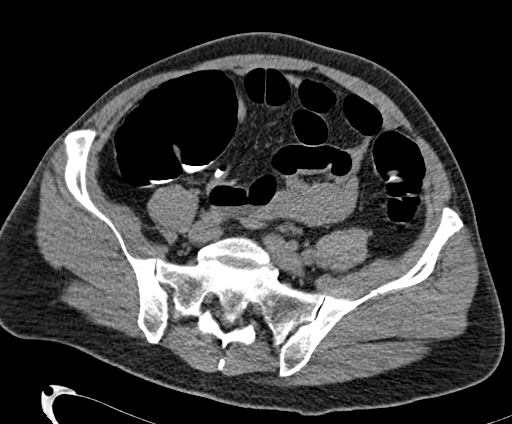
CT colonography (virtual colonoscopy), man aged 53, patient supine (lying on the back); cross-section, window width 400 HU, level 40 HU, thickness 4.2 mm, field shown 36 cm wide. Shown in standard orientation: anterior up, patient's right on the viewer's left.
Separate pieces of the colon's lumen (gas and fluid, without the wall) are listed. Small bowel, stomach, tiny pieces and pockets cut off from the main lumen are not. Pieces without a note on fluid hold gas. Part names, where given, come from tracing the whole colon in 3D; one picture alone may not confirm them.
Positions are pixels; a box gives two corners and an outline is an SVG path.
Level: about 6 cm below the iliac crests. 3 separate pieces of colon lumen.
Cecum near the ascending colon, on the patient's right, at x1=116 y1=71 x2=236 y2=184: 5.1 cm wide, a little fluid, contrast-tagged, about 730 HU, up to 6 mm deep, fluid at x1=184 y1=163 x2=207 y2=171. Sigmoid-descending junction, on the patient's left, at outline M389 132L398 134L417 148L423 172L419 186L415 190H405L397 195L391 194L389 192L390 184H404L411 180L406 176L408 171L398 167L379 170L377 167L374 154L376 141L381 135Z: 2.4 cm wide. Sigmoid-descending junction, on the patient's left, at x1=390 y1=200 x2=413 y2=219: 1.1 cm wide.
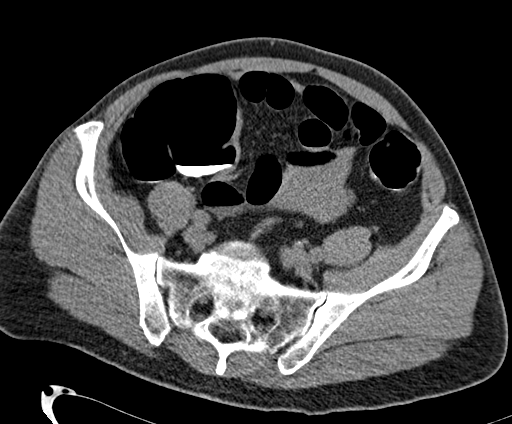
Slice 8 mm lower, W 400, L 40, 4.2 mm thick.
2 separate pieces of colon lumen.
Cecum near the ascending colon, on the patient's right, at x1=122 y1=75 x2=234 y2=179: 5.2 cm wide, fluid fills about 5%, contrast-tagged, about 1060 HU, up to 9 mm deep, fluid at x1=177 y1=163 x2=231 y2=175. Sigmoid colon, on the patient's left, at outline M392 133L401 135L414 146L418 153L417 163L408 169L412 177L400 186L395 187L386 185L371 164V153L376 145L380 144L381 149L386 151L394 143L395 139L389 137Z: 2.3 cm wide.
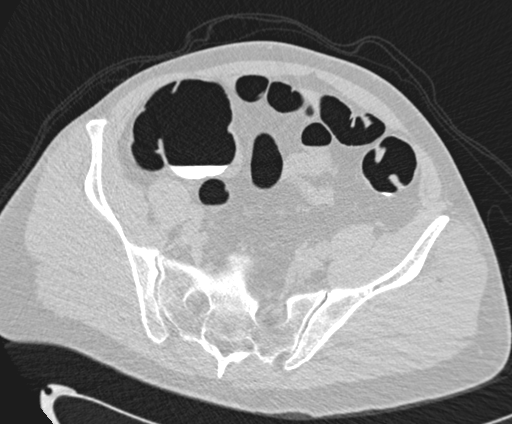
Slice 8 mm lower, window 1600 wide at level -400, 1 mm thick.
Colon lumen: 2 pieces.
Cecum, on the patient's right, at x1=132 y1=80 x2=234 y2=178: 4.8 cm wide, 10% of it is fluid, contrast-tagged, about 1070 HU, up to 10 mm deep, fluid at x1=171 y1=164 x2=227 y2=178. Sigmoid colon, on the patient's left, at outline M388 137H394L406 143L412 150L415 159L411 179L406 184L400 180L396 173H390L387 176L386 178L395 187L394 191L376 189L363 171L364 158L370 151L374 152L373 161L376 164L382 160L387 149L385 146H381V143Z: 2.1 cm wide.